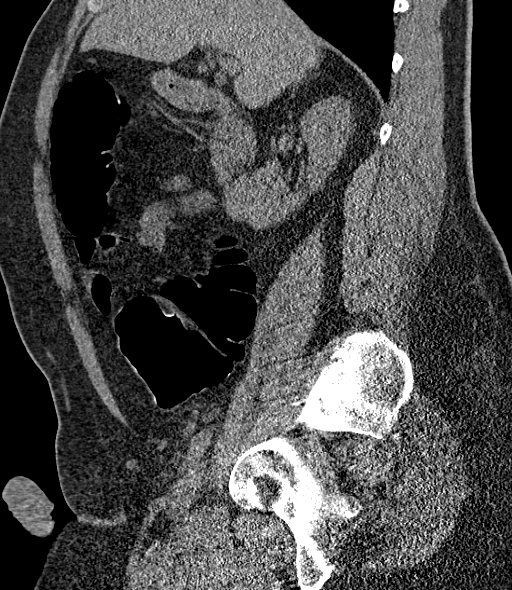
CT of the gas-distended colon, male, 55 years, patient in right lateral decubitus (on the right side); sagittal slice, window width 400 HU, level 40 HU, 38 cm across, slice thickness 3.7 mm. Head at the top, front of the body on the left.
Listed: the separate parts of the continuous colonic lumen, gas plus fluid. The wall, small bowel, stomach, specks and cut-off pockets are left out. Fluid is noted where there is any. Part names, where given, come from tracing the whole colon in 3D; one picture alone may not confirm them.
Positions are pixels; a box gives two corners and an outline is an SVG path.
The plane lies 6 cm right of the midline. 5 separate pieces of colon lumen.
1. Transverse colon running into the hepatic flexure: x1=51 y1=72 x2=118 y2=235; 4.2 cm wide.
2. Cecum: outline M138 298L152 299L163 316L173 317L184 330L198 333L231 363L230 371L221 380L184 398L161 396L160 405L148 382L123 352L116 330L117 316L128 302Z; 5.0 cm wide.
3. Hepatic flexure: x1=121 y1=104 x2=127 y2=121; 0.6 cm wide.
4. Cecum near the ascending colon: outline M235 265L247 267L255 278L251 291L226 288L251 297L256 306L252 328L244 338L224 337L227 342L242 346L239 358L230 356L190 315L161 292L180 278L190 279L201 289L203 284L199 277H207L214 269Z; 3.5 cm wide.
5. Ascending colon: x1=217 y1=250 x2=243 y2=263; 0.9 cm wide.